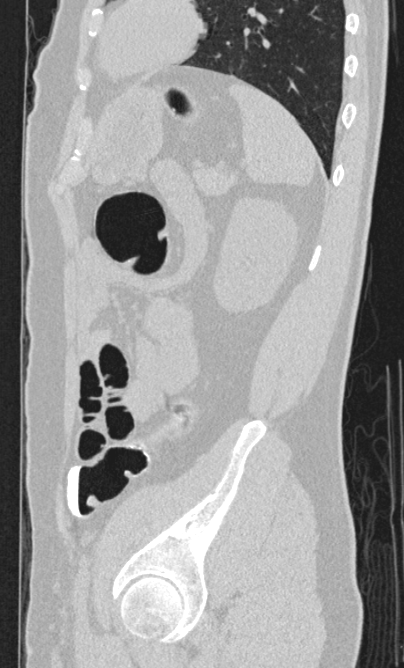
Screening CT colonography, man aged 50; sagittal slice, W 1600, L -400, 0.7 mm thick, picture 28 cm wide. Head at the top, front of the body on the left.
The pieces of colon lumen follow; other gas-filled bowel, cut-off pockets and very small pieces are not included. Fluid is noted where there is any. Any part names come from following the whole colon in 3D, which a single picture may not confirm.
In pixels: boxes by their left, top, right and bottom edges, outlines as x,y pairs in turn, points as (x, y).
Patient prone: fluid settles along the anterior wall.
The plane lies 7 cm left of the midline. The open lumen of the colon shows in 3 places.
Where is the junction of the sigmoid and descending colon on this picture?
Outline (111,448,139,450,145,457,145,466,137,473,124,469,123,475,127,482,115,496,100,500,93,493,89,493,85,505,92,510,79,515,73,513,68,499,70,470,74,467,95,467), 2.4 cm wide, fluid fills about 20%, tagged bright, near 1200 HU, up to 10 mm deep, fluid at (l=68, t=467, r=81, b=515).
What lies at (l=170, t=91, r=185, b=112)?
Splenic flexure, 1.0 cm wide.
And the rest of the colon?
Transverse colon, (l=96, t=192, r=166, b=273), 4.2 cm wide.